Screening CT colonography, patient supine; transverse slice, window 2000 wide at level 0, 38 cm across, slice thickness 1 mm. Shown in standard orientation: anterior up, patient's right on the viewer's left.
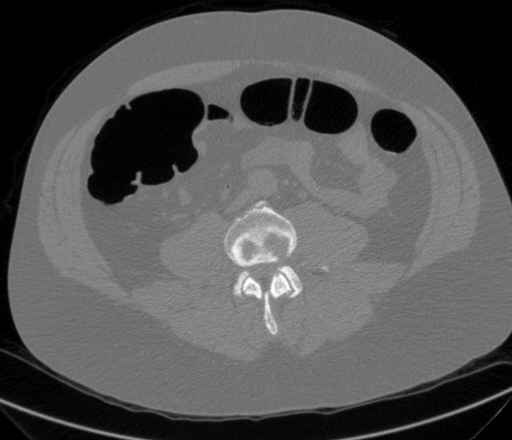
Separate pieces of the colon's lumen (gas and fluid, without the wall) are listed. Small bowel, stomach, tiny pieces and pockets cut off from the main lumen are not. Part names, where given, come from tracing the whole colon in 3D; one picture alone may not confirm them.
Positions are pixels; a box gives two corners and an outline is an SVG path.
Level: about 2 cm above the top of the iliac crests. The open lumen of the colon shows in 5 places.
1. Stretch from the ascending colon to the cecum, on the patient's right: x1=88 y1=89 x2=203 y2=203; 5.2 cm wide; gas only.
2. Sigmoid colon, near the midline: x1=241 y1=79 x2=290 y2=123; 3.0 cm wide; gas-filled, no fluid.
3. Sigmoid colon, on the patient's left: outline M298 79H306L308 80V83L301 104V111L297 118L293 116L295 114L293 105L295 103L294 97Z; 0.9 cm wide; no fluid.
4. Sigmoid colon, on the patient's left: x1=305 y1=81 x2=356 y2=132; 3.4 cm wide; no fluid.
5. Descending colon, on the patient's left: x1=372 y1=110 x2=415 y2=151; 2.8 cm wide; gas only.
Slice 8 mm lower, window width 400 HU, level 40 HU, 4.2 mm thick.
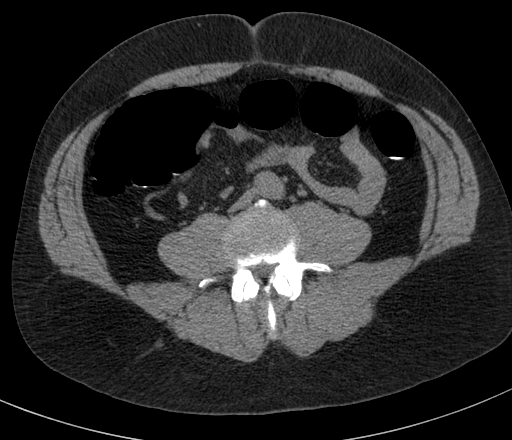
The open lumen of the colon shows in 4 places.
1. Stretch from the ascending colon to the cecum, on the patient's right: x1=92 y1=89 x2=212 y2=191; 5.6 cm wide; gas-filled, no fluid.
2. Sigmoid colon, near the midline: x1=241 y1=81 x2=293 y2=127; 3.4 cm wide; gas only.
3. Sigmoid colon, on the patient's left: x1=303 y1=84 x2=355 y2=134; 3.5 cm wide; no fluid.
4. Descending colon, on the patient's left: x1=373 y1=112 x2=412 y2=155; 2.7 cm wide; filled with gas.
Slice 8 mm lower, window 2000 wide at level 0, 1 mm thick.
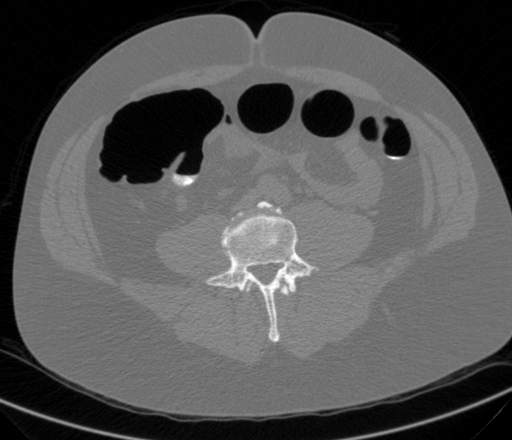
The open lumen of the colon shows in 5 places.
1. Cecum near the ascending colon, on the patient's right: x1=100 y1=89 x2=222 y2=185; 5.3 cm wide; a little fluid, tagged bright, near 550 HU, up to 12 mm deep, fluid at x1=173 y1=170 x2=196 y2=185.
2. Sigmoid colon, near the midline: x1=238 y1=84 x2=292 y2=132; 3.5 cm wide; gas-filled, no fluid.
3. Sigmoid colon, on the patient's left: x1=302 y1=91 x2=353 y2=136; 3.4 cm wide; no fluid.
4. Junction of the sigmoid and descending colon, on the patient's left: x1=361 y1=118 x2=376 y2=138; 1.1 cm wide; gas-filled, no fluid.
5. Descending colon near the sigmoid colon, on the patient's left: x1=383 y1=118 x2=409 y2=154; 1.9 cm wide; gas-filled; some tagged residue lies along the wall.